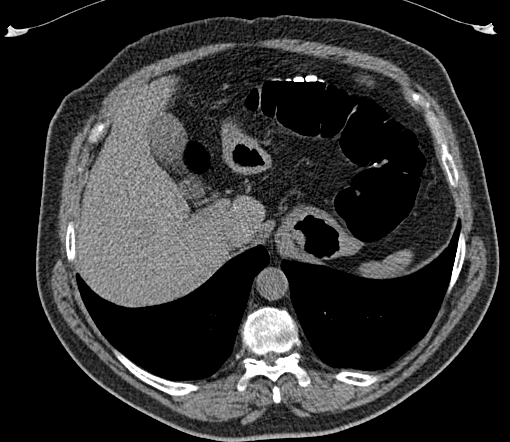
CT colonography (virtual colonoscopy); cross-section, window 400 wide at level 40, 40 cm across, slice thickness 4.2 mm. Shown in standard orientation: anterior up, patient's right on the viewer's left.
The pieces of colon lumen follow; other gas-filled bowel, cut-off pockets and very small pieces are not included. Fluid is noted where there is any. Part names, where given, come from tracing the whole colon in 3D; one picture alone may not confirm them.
In pixels: boxes by their left, top, right and bottom edges, outlines as x,y pairs in turn, points as (x, y).
Patient prone (lying on the front): fluid settles along the front wall.
Level: about 18 cm above the iliac crests. The open lumen of the colon shows in 4 places.
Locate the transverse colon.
Near the midline, (l=248, t=91, r=257, b=106), 0.7 cm wide; on the patient's left, (l=262, t=76, r=356, b=135), 3.7 cm wide, 5% of it is fluid, contrast-tagged, about 960 HU, up to 5 mm deep, fluid at (l=289, t=76, r=319, b=82).
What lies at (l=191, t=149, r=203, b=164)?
Ascending colon near the hepatic flexure, 0.6 cm wide.
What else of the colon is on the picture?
Descending colon running into the splenic flexure, on the patient's left, outline (368,104,383,113,382,124,392,122,401,127,401,133,411,133,423,164,418,174,399,171,418,179,407,213,383,234,365,240,351,230,338,212,336,198,346,189,355,200,361,198,364,190,354,185,358,176,391,162,385,155,378,161,371,157,360,164,345,153,341,144,351,117), 3.9 cm wide.